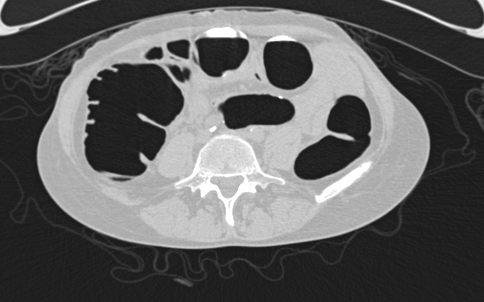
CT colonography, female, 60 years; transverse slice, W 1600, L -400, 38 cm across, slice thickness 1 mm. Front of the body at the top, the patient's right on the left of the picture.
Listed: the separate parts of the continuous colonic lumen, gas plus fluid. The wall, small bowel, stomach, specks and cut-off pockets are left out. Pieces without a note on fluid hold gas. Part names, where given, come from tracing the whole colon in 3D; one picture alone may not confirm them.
Pixels: a box is [left, top, right, bottom], an outline [x, y, x, y, ...], a point [x, y].
Patient prone (face down): fluid settles along the front wall.
Height: at the iliac crests. 6 separate pieces of colon lumen.
Cecum near the ascending colon, on the patient's right, at [85, 64, 182, 175]: 4.2 cm wide. Cecum, on the patient's right, at [170, 66, 188, 81]: 0.6 cm wide. Transverse colon, near the midline, at [196, 27, 248, 76]: 3.3 cm wide, fluid fills about 20%, contrast-tagged, about 990 HU, up to 9 mm deep, fluid at [204, 27, 244, 38]. Sigmoid colon, near the midline, at [220, 95, 293, 128]: 2.4 cm wide. Transverse colon, on the patient's left, at [264, 36, 311, 88]: 3.6 cm wide, fluid fills about 5%, tagged (1010 HU), up to 5 mm deep, fluid at [270, 36, 293, 41]. Descending colon, on the patient's left, at outline [344, 96, 358, 98, 367, 109, 370, 127, 367, 146, 336, 171, 317, 178, 300, 177, 295, 172, 295, 161, 309, 146, 327, 136, 353, 142, 356, 140, 345, 132, 329, 129, 327, 125, 332, 108]: 2.8 cm wide.